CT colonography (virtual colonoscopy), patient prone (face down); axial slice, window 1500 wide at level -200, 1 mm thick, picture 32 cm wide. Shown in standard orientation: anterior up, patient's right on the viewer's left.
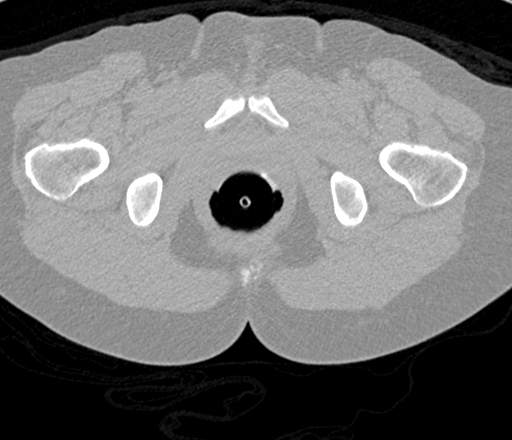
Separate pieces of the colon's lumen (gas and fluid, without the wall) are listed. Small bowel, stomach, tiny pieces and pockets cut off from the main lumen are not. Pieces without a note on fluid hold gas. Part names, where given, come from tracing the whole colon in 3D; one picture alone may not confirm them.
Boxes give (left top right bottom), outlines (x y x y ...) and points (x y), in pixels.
Level: about 16 cm below the top of the iliac crests. The open lumen of the colon shows in one place.
1. Rectum, near the midline: (210 174 282 229); 3.3 cm wide; gas-filled; some tagged residue lies along the wall.